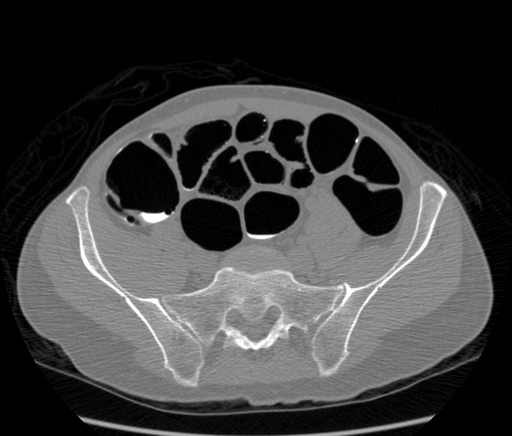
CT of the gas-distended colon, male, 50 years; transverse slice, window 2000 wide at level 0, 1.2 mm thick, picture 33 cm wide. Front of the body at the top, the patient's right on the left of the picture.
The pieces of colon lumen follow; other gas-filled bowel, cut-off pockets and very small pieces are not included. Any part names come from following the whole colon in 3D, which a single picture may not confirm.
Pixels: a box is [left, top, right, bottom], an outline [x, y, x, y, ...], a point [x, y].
The fluid lies against the back wall of the bowel, so the patient is supine.
The slice lies about 5 cm below the iliac crests. Colon lumen: 8 pieces.
| Part | Side | Place | Width | Content |
| --- | --- | --- | --- | --- |
| upper cecum or lowest ascending colon | on the patient's right | [107, 142, 178, 222] | 3.7 cm | fluid fills about 5%, tagged (1450 HU), up to 8 mm deep, fluid at [139, 210, 169, 222] |
| upper cecum or lowest ascending colon | on the patient's right | [154, 134, 171, 153] | 0.7 cm | no fluid |
| sigmoid colon | on the patient's right | [181, 199, 241, 250] | 3.1 cm | no fluid |
| cecum | near the midline | outline [229, 147, 233, 147, 236, 153, 228, 161, 233, 163, 239, 160, 248, 179, 249, 186, 238, 198, 231, 199, 230, 194, 225, 197, 223, 194, 221, 196, 204, 189, 201, 191, 201, 185, 212, 168, 212, 164] | 2.1 cm | filled with gas |
| sigmoid colon | near the midline | [245, 192, 298, 238] | 2.8 cm | about 5% fluid, tagged bright, near 1120 HU, up to 4 mm deep, fluid at [250, 233, 272, 238] |
| sigmoid colon | on the patient's left | [307, 114, 357, 172] | 2.9 cm | gas only |
| junction of the sigmoid and descending colon | on the patient's left | outline [342, 176, 362, 183, 373, 193, 388, 189, 399, 191, 401, 208, 392, 228, 373, 235, 361, 228, 333, 191, 334, 182] | 2.7 cm | gas only |
| sigmoid colon | on the patient's left | outline [365, 137, 375, 142, 389, 158, 397, 172, 398, 181, 396, 183, 370, 181, 364, 175, 354, 172, 355, 168, 353, 164, 356, 153] | 2.1 cm | gas only |